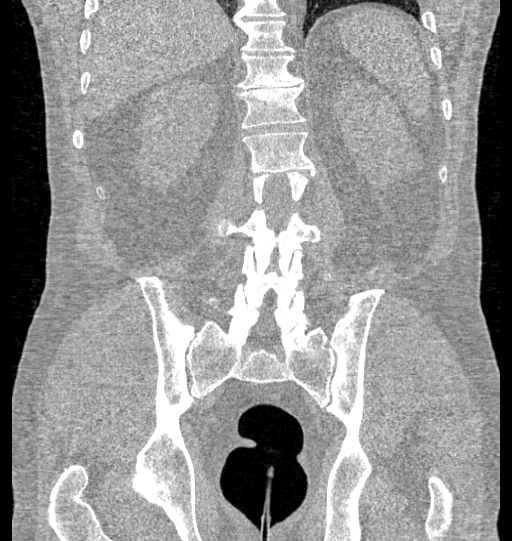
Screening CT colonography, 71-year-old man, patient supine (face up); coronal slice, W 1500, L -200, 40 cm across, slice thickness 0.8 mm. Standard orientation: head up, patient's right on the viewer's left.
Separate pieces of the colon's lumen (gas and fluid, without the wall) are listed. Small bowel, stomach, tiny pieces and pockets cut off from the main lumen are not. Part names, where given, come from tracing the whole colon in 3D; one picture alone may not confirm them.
Positions are pixels; a box gives two corners and an outline is an SVG path.
The open lumen of the colon shows in one place.
1. Rectum, across the midline: x1=220 y1=405 x2=306 y2=529; 3.6 cm wide; filled with gas.